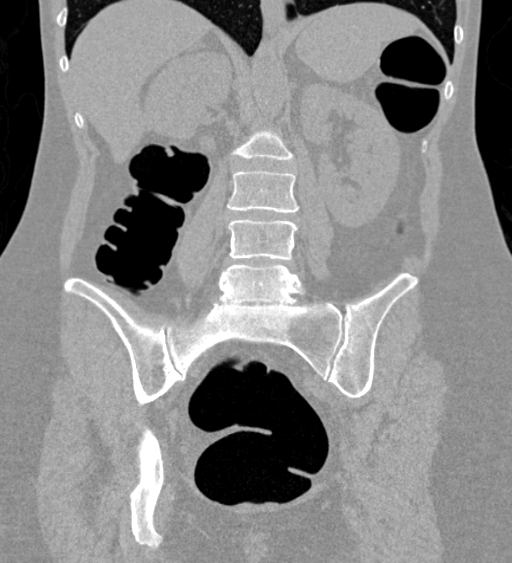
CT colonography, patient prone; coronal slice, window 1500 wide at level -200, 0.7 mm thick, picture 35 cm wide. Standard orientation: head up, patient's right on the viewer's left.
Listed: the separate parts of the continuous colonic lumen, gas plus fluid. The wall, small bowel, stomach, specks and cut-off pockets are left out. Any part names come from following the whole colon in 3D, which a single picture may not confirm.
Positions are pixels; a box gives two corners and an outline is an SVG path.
4 separate pieces of colon lumen.
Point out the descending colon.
On the patient's left, x1=376 y1=83 x2=438 y2=131, 2.9 cm wide, no fluid.
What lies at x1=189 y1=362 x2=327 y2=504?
Rectum near the sigmoid colon, 4.7 cm wide, gas-filled, no fluid.
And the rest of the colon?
Right colic (hepatic) flexure running into the ascending colon, on the patient's right, outline M149 145L163 148L168 157L175 154L171 147L182 153L200 154L206 158L208 173L202 187L185 202L150 192L166 205L180 207L183 220L175 228L177 234L167 262L158 265L161 276L155 283L143 280L146 288L133 291L116 283L110 273L101 271L96 255L103 245L113 251L118 249L105 238L109 227L128 230L114 215L118 209L133 210L125 200L138 196L142 188L130 172V164Z, 3.3 cm wide, gas-filled, no fluid.
Splenic flexure, on the patient's left, x1=381 y1=37 x2=445 y2=84, 2.9 cm wide, gas-filled, no fluid.